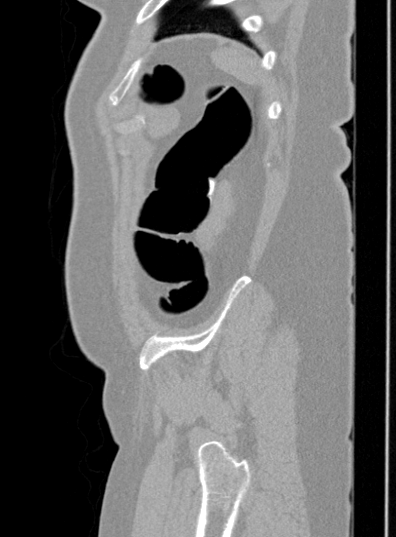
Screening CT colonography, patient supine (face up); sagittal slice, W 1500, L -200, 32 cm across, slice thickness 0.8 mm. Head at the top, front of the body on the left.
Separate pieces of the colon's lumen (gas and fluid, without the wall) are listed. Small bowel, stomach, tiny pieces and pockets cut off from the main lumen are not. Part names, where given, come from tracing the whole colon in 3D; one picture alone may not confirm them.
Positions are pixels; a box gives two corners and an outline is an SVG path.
The plane lies 13 cm left of the midline. 3 separate pieces of colon lumen.
1. Descending colon near the sigmoid colon: outline M138 231L176 243L181 240L186 244L190 242L197 249L207 288L203 297L193 306L179 312L163 308L162 298L171 305L169 292L192 281L168 282L151 276L135 248Z; 3.4 cm wide; gas only.
2. Descending colon: outline M232 87L248 108L250 129L238 151L214 176L207 177L205 215L190 231L168 233L140 226L144 204L158 190L155 182L160 163L179 139L202 120L208 104Z; 4.4 cm wide; gas, with bright residue at its wall.
3. Descending colon: x1=142 y1=65 x2=183 y2=102; 2.7 cm wide; no fluid.